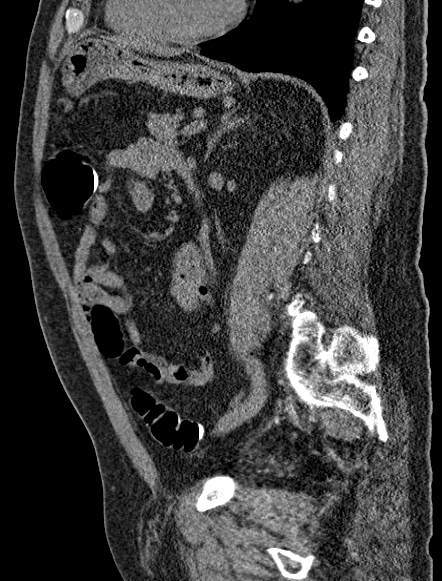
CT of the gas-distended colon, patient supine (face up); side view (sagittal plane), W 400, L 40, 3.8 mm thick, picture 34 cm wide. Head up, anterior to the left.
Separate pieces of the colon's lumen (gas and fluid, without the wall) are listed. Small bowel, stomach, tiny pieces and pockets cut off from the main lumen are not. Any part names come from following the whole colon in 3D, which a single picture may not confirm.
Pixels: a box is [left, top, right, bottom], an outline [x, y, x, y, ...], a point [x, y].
The plane lies 4 cm left of the midline. 5 separate pieces of colon lumen.
| Part | Place | Width | Content |
| --- | --- | --- | --- |
| transverse colon | outline [64, 153, 75, 155, 84, 169, 95, 171, 97, 178, 95, 189, 92, 189, 87, 197, 78, 203, 81, 206, 72, 212, 59, 210, 52, 205, 43, 180, 44, 169, 52, 162, 67, 170, 75, 165, 61, 158] | 2.9 cm | 5% of it is fluid, contrast-tagged, about 790 HU, up to 5 mm deep, fluid at [92, 171, 97, 188] |
| sigmoid colon | [93, 309, 121, 354] | 1.7 cm | gas-filled, no fluid |
| sigmoid colon | [133, 394, 152, 413] | 1.1 cm | gas-filled, no fluid |
| sigmoid colon | [145, 406, 161, 420] | 0.5 cm | gas-filled, no fluid |
| sigmoid colon | outline [171, 412, 176, 417, 173, 424, 173, 431, 176, 434, 181, 431, 184, 421, 195, 424, 197, 436, 190, 449, 186, 449, 188, 444, 186, 441, 183, 441, 177, 448, 175, 447, 176, 442, 174, 440, 166, 444, 153, 433, 152, 429] | 1.4 cm | gas, with bright residue at its wall |